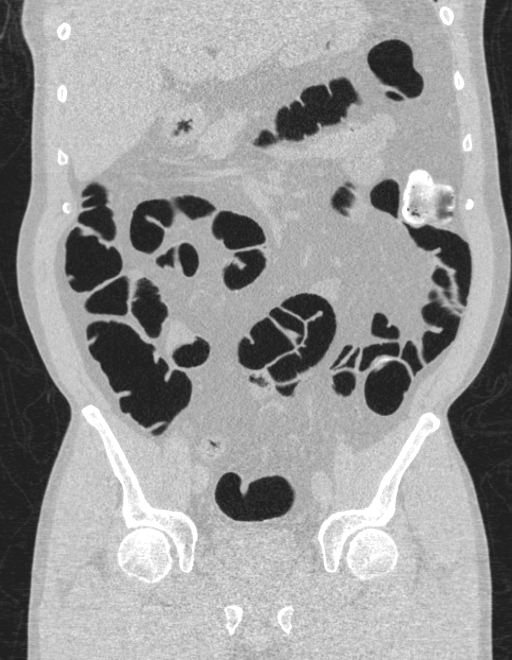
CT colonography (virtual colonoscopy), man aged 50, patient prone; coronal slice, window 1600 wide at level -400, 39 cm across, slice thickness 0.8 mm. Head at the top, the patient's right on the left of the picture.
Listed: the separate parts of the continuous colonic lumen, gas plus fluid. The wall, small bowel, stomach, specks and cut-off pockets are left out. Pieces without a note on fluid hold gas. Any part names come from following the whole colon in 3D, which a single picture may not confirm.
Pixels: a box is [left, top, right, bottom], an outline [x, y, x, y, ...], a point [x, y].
The open lumen of the colon shows in 9 places.
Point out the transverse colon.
On the patient's right, [66, 228, 121, 291], 3.2 cm wide; transverse colon running into the hepatic flexure, on the patient's right, outline [91, 185, 96, 185, 103, 190, 106, 201, 104, 206, 110, 211, 110, 219, 114, 227, 111, 239, 104, 238, 100, 231, 79, 221, 81, 213, 92, 210, 97, 206, 83, 205, 85, 201, 94, 195, 83, 194, 83, 192], 1.6 cm wide; near the midline, [258, 132, 273, 144], 0.7 cm wide; on the patient's left, outline [344, 79, 355, 93, 355, 100, 344, 106, 344, 115, 341, 115, 339, 120, 327, 124, 317, 121, 314, 132, 304, 132, 297, 139, 279, 136, 277, 117, 282, 108, 289, 111, 295, 102, 304, 107, 306, 103, 301, 98, 302, 93, 311, 87, 324, 86, 331, 98, 331, 82], 2.2 cm wide.
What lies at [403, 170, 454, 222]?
Descending colon, 3.1 cm wide, both gas and fluid.
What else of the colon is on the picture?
Cecum, on the patient's right, outline [99, 322, 125, 325, 151, 345, 153, 362, 157, 364, 161, 359, 167, 366, 163, 375, 166, 383, 175, 370, 183, 372, 190, 383, 189, 398, 169, 421, 157, 420, 146, 427, 122, 410, 120, 400, 130, 396, 131, 390, 115, 391, 90, 351, 98, 334, 88, 339, 87, 330], 3.7 cm wide.
Sigmoid colon near the rectum, near the midline, [216, 473, 292, 520], 3.0 cm wide.
Junction of the sigmoid and descending colon, on the patient's left, [365, 362, 409, 414], 2.8 cm wide.
Splenic flexure, on the patient's left, outline [390, 40, 399, 40, 410, 50, 412, 68, 420, 76, 422, 82, 421, 89, 415, 96, 408, 97, 397, 85, 385, 83, 370, 67, 368, 56, 371, 50, 381, 42], 3.0 cm wide.